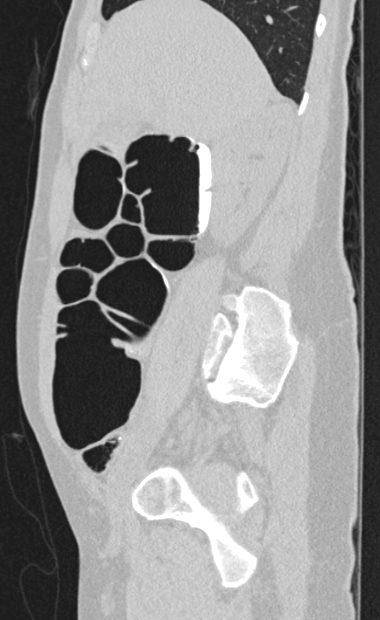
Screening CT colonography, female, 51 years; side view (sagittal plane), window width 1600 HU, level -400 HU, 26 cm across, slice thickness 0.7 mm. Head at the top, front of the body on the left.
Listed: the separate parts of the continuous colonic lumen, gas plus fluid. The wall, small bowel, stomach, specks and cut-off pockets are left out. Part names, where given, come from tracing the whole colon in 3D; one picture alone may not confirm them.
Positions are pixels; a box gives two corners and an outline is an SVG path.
Patient supine: fluid settles along the back wall.
The plane lies 6 cm right of the midline. 5 separate pieces of colon lumen.
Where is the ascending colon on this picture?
x1=125 y1=136 x2=211 y2=234, 4.3 cm wide, fluid fills about 15%, tagged (750 HU), up to 12 mm deep, fluid at x1=195 y1=145 x2=211 y2=234; x1=148 y1=240 x2=193 y2=269, 1.9 cm wide, no fluid.
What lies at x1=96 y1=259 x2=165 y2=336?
Cecum-ascending junction, 3.6 cm wide, gas, with bright residue at its wall.
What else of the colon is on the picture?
Cecum, x1=53 y1=301 x2=140 y2=448, 5.8 cm wide, filled with gas.
Transverse colon running into the hepatic flexure, x1=74 y1=151 x2=121 y2=228, 3.1 cm wide, gas only.